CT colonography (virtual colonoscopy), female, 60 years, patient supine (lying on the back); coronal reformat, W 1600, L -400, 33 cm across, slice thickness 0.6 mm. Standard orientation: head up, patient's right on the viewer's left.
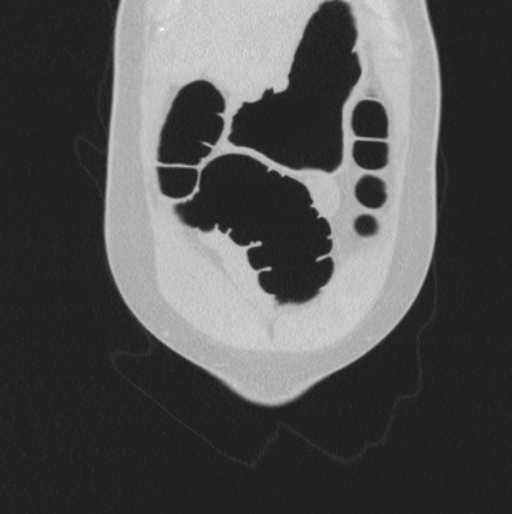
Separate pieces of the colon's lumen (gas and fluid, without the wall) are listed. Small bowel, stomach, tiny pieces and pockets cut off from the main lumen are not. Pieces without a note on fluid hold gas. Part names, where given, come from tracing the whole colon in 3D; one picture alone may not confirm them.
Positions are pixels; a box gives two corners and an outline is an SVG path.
The open lumen of the colon shows in 7 places.
1. Transverse colon near the right colic (hepatic) flexure, on the patient's right: x1=159 y1=81 x2=223 y2=164; 3.0 cm wide.
2. Transverse colon, on the patient's right: x1=159 y1=167 x2=196 y2=196; 1.9 cm wide.
3. Transverse colon, across the midline: outline M225 155L248 156L265 166L267 172L275 171L305 187L309 206L317 213L315 217L323 218L329 228L325 237L330 240V249L314 261L330 258L332 266L326 281L312 296L281 301L260 282V273L269 272L272 267L256 268L249 260L250 248L260 247L262 241L238 244L230 235V226L222 231L215 222L204 230L188 224L178 211L179 205L191 201L200 191L201 173L208 163Z; 4.6 cm wide.
4. Transverse colon near the splenic flexure, on the patient's left: x1=353 y1=101 x2=386 y2=136; 2.1 cm wide.
5. Transverse colon, on the patient's left: x1=354 y1=141 x2=386 y2=169; 1.7 cm wide.
6. Transverse colon, on the patient's left: x1=356 y1=177 x2=384 y2=206; 1.6 cm wide.
7. Transverse colon, on the patient's left: x1=356 y1=216 x2=374 y2=234; 1.1 cm wide.